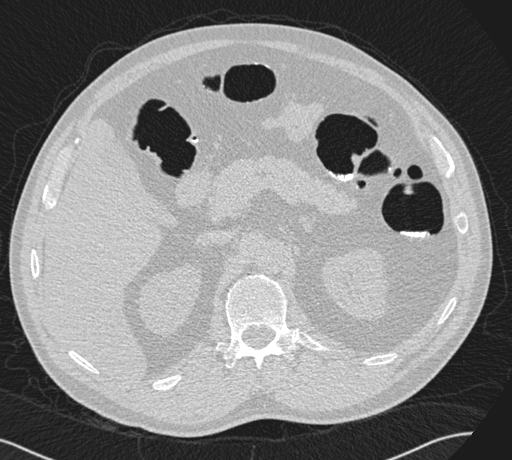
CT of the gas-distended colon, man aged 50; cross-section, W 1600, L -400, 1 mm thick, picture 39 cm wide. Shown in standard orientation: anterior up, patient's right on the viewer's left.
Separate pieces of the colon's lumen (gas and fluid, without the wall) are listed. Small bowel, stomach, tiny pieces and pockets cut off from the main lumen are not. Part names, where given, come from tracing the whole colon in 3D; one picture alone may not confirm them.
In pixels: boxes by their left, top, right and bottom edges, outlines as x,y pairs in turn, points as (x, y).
Patient supine: fluid settles along the posterior wall.
Level: about 13 cm above the iliac crests. Colon lumen: 7 pieces.
1. Right colic (hepatic) flexure, on the patient's right: outline (150,100,164,103,157,109,159,112,168,107,173,109,189,128,190,133,185,141,194,147,195,153,189,167,182,168,177,176,162,168,163,160,155,151,150,150,149,145,143,149,139,140,134,138,140,110); 3.2 cm wide; gas only.
2. Transverse colon, on the patient's right: (l=204, t=76, r=219, b=90); 0.8 cm wide; filled with gas.
3. Transverse colon, near the midline: (l=224, t=65, r=274, b=101); 2.7 cm wide; no fluid.
4. Transverse colon near the splenic flexure, on the patient's left: (l=316, t=114, r=376, b=180); 3.2 cm wide; about 5% fluid, tagged (530 HU), up to 8 mm deep, fluid at (l=329, t=170, r=353, b=180).
5. Splenic flexure running into the transverse colon, on the patient's left: outline (375,151,378,151,387,160,388,164,386,168,381,171,373,172,371,174,358,171,363,159,365,159); 1.5 cm wide; gas only.
6. Descending colon near the splenic flexure, on the patient's left: (l=382, t=182, r=442, b=236); 3.3 cm wide; 5% of it is fluid, contrast-tagged, about 670 HU, up to 5 mm deep, fluid at (l=400, t=230, r=429, b=236).
7. Descending colon near the splenic flexure, on the patient's left: (l=408, t=165, r=421, b=178); 0.9 cm wide; gas-filled, no fluid.